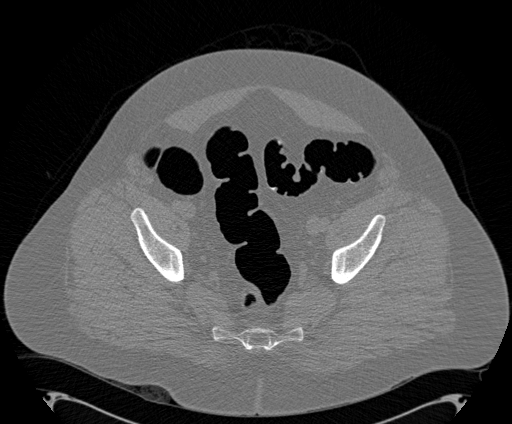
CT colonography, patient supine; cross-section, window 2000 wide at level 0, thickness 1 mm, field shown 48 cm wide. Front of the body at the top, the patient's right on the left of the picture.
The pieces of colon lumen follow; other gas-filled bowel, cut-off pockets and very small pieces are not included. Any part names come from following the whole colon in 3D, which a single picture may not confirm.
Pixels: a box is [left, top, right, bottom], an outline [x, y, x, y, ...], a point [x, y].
Height: about 11 cm below the top of the iliac crests. Colon lumen: 5 pieces.
1. Cecum, on the patient's right: outline [153, 148, 158, 149, 159, 152, 153, 165, 148, 166, 145, 157, 147, 153]; 1.1 cm wide; gas-filled, no fluid.
2. Cecum, on the patient's right: [157, 147, 202, 194]; 3.6 cm wide; no fluid.
3. Sigmoid colon near the rectum, near the midline: outline [223, 127, 245, 137, 246, 149, 236, 154, 249, 155, 255, 171, 257, 186, 247, 192, 255, 194, 257, 205, 246, 215, 260, 210, 272, 220, 279, 238, 274, 251, 282, 255, 290, 271, 285, 287, 268, 304, 259, 287, 240, 273, 235, 262, 236, 250, 248, 242, 233, 243, 226, 239, 216, 216, 215, 193, 230, 178, 215, 176, 206, 149]; 3.8 cm wide; no fluid.
4. Rectum, near the midline: [245, 295, 254, 305]; 0.6 cm wide; no fluid.
5. Sigmoid colon, on the patient's left: outline [272, 140, 281, 146, 278, 153, 285, 157, 280, 167, 284, 169, 288, 164, 293, 166, 291, 179, 295, 183, 301, 180, 299, 170, 303, 164, 306, 170, 312, 171, 304, 152, 314, 140, 329, 141, 333, 152, 337, 150, 337, 143, 345, 146, 349, 141, 358, 143, 369, 150, 373, 164, 364, 177, 358, 171, 355, 181, 350, 177, 345, 181, 336, 181, 326, 174, 326, 167, 321, 164, 315, 173, 315, 182, 308, 188, 297, 195, 288, 195, 287, 190, 282, 194, 277, 191, 277, 186, 268, 183, 266, 173, 265, 148]; 2.9 cm wide; gas-filled; some tagged residue lies along the wall.